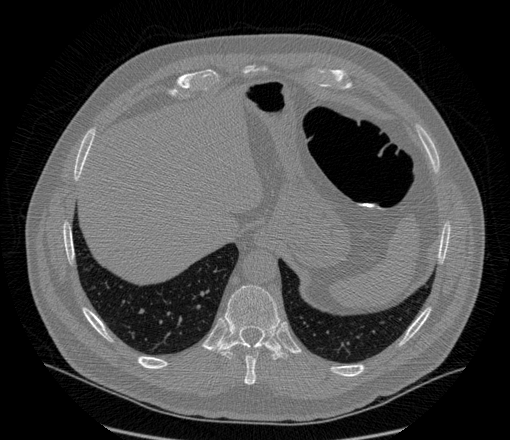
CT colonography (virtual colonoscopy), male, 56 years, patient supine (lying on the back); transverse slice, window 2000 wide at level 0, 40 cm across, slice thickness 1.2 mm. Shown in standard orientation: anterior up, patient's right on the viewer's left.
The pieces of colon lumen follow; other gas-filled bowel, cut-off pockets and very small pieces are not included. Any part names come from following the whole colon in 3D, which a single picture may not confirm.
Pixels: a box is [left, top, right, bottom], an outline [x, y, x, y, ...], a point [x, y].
Height: about 20 cm above the top of the iliac crests. Colon lumen: one piece.
Splenic flexure running into the transverse colon, on the patient's left, at outline [316, 107, 353, 120, 358, 127, 361, 121, 376, 126, 378, 134, 384, 133, 388, 138, 376, 154, 379, 158, 391, 144, 396, 146, 396, 156, 400, 150, 409, 156, 412, 181, 399, 201, 391, 206, 381, 206, 377, 201, 374, 206, 363, 206, 330, 180, 309, 150, 308, 143, 314, 135, 307, 137, 303, 126, 305, 116]: 4.6 cm wide, under 5% fluid, contrast-tagged, about 1500 HU, up to 4 mm deep, fluid at [360, 202, 374, 206].
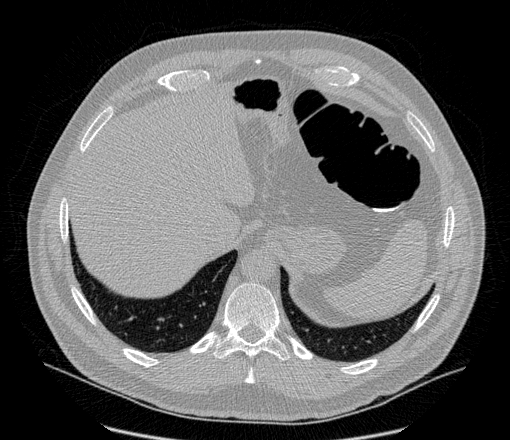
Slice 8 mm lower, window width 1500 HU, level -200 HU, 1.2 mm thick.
2 separate pieces of colon lumen.
Transverse colon near the splenic flexure, on the patient's left, at outline [307, 90, 313, 90, 318, 92, 326, 101, 298, 123, 298, 119, 294, 112, 294, 104, 297, 98]: 1.7 cm wide, gas-filled, no fluid. Splenic flexure running into the transverse colon, on the patient's left, at outline [333, 104, 350, 114, 359, 112, 360, 128, 367, 118, 379, 125, 379, 134, 385, 135, 387, 141, 374, 150, 375, 155, 386, 146, 392, 151, 398, 146, 407, 151, 408, 160, 411, 155, 417, 161, 418, 185, 395, 209, 375, 211, 340, 188, 336, 180, 329, 182, 319, 168, 325, 157, 312, 156, 308, 151, 300, 129]: 4.2 cm wide, a little fluid, tagged (620 HU), up to 5 mm deep, fluid at [372, 206, 397, 212].
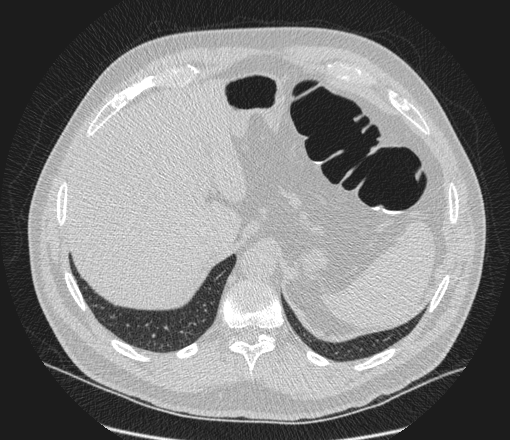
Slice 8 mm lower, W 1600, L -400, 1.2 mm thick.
Colon lumen: 2 pieces.
Splenic flexure running into the transverse colon, on the patient's left, at outline [320, 87, 359, 108, 361, 112, 352, 120, 357, 123, 363, 117, 368, 119, 361, 127, 362, 134, 372, 125, 376, 127, 377, 142, 366, 157, 381, 148, 402, 147, 417, 157, 420, 165, 414, 179, 418, 183, 422, 173, 425, 184, 413, 204, 394, 214, 373, 209, 359, 196, 365, 176, 351, 189, 342, 184, 357, 165, 348, 169, 337, 183, 330, 181, 322, 165, 343, 153, 343, 148, 322, 160, 309, 156, 305, 146, 309, 136, 297, 130, 291, 105]: 4.0 cm wide, under 5% fluid, tagged (420 HU), fluid at [372, 204, 400, 214]. Transverse colon, on the patient's left, at [293, 81, 316, 95]: 0.7 cm wide, gas only.